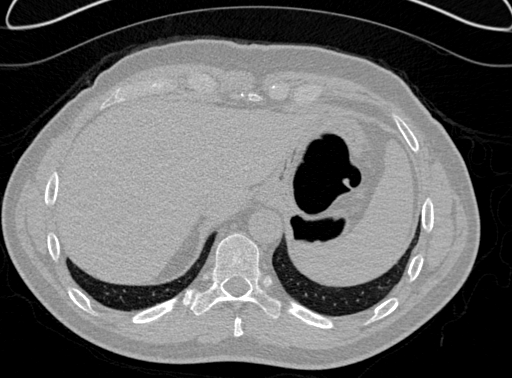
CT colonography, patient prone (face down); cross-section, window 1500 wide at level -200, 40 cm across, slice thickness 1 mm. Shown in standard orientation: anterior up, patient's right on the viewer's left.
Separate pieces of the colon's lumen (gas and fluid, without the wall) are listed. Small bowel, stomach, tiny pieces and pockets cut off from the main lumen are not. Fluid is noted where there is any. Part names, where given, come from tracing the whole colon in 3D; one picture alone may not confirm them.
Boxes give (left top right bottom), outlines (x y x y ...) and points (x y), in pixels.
Level: about 21 cm above the top of the iliac crests. The open lumen of the colon shows in one place.
Splenic flexure, on the patient's left, at outline (324 135 334 135 343 141 349 164 357 169 360 179 352 186 350 179 343 177 341 182 349 190 338 194 324 209 308 213 297 204 294 178 298 167 304 162 309 145 321 140): 3.7 cm wide.
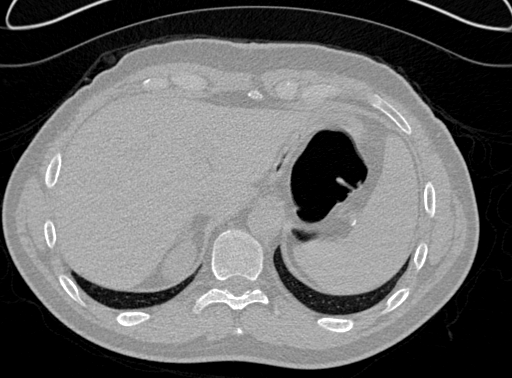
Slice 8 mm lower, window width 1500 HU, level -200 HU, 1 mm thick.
One piece of colon lumen.
Splenic flexure, on the patient's left, at (291 131 366 221): 3.6 cm wide.
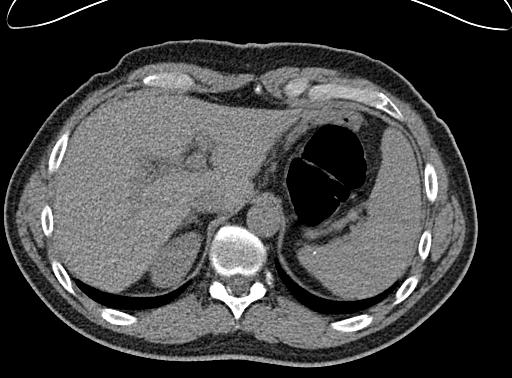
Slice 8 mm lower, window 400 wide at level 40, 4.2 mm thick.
The open lumen of the colon shows in 2 places.
Splenic flexure, on the patient's left, at outline (296 159 345 188 348 193 344 199 340 199 332 192 331 197 338 203 333 206 329 214 316 222 302 219 311 214 302 208 297 209 291 196 288 175): 3.1 cm wide. Splenic flexure, on the patient's left, at outline (326 127 335 127 345 135 350 134 359 144 364 171 360 175 362 181 358 185 347 184 329 169 312 160 306 150 312 138): 3.1 cm wide.